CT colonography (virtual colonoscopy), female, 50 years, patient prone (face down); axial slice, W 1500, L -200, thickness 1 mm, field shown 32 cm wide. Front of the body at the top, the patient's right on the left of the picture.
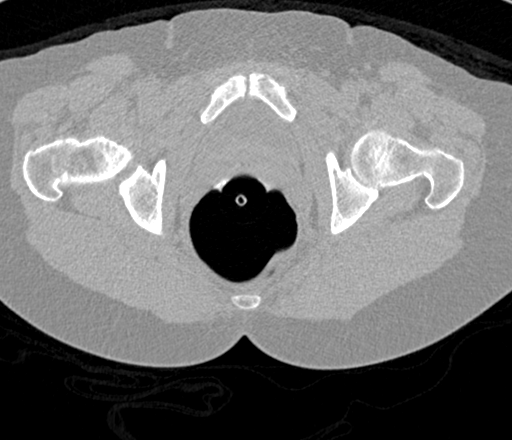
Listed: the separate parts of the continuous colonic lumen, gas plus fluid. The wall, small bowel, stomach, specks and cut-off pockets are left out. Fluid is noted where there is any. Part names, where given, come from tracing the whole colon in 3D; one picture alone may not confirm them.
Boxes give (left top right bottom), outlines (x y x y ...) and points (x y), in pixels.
Height: about 15 cm below the top of the iliac crests. One piece of colon lumen.
1. Rectum, near the midline: (190 177 296 281); 5.2 cm wide; gas, with bright residue at its wall.